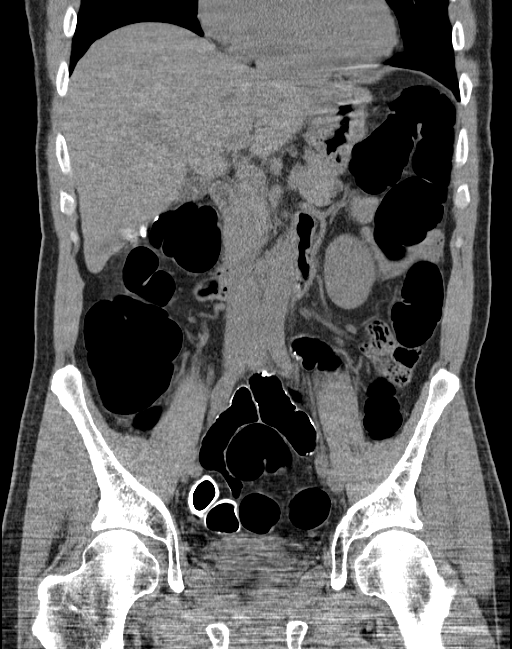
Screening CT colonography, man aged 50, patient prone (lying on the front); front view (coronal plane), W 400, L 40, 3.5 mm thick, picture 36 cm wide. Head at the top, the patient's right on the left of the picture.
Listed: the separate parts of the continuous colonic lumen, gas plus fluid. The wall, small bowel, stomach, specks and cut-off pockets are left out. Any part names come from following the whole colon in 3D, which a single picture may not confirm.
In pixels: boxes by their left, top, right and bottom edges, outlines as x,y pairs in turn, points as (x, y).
13 separate pieces of colon lumen.
Cecum near the ascending colon, on the patient's right, at (l=85, t=298, r=181, b=412): 4.6 cm wide, gas-filled, no fluid. Transverse colon, on the patient's right, at outline (140,247,151,252,157,262,156,267,138,285,138,290,142,290,157,272,163,272,172,282,172,291,164,302,131,290,125,282,124,271,129,255): 1.9 cm wide, gas-filled, no fluid. Cecum, on the patient's right, at (l=139, t=412, r=153, b=424): 0.5 cm wide, no fluid. Transverse colon running into the hepatic flexure, on the patient's right, at (l=150, t=205, r=219, b=270): 3.4 cm wide, a trace of fluid. Rectum, near the midline, at (l=226, t=568, r=272, b=586): 0.8 cm wide, 75% of it is fluid, not tagged, about 90 HU, fluid at (l=226, t=576, r=272, b=586). Sigmoid colon, near the midline, at (l=228, t=425, r=286, b=479): 2.4 cm wide, no fluid. Rectum, near the midline, at (l=232, t=588, r=264, b=599): 0.8 cm wide, fluid-filled, almost no gas, untagged (90 HU). Sigmoid colon, near the midline, at (l=240, t=494, r=278, b=531): 2.3 cm wide, gas-filled, no fluid. Sigmoid colon, on the patient's left, at (l=293, t=490, r=328, b=527): 1.8 cm wide, no fluid. Descending colon running into the splenic flexure, on the patient's left, at outline (413,87,434,90,451,106,446,180,434,181,416,171,415,156,426,137,420,119,415,122,414,134,409,135,411,146,397,180,385,183,378,191,367,191,351,168,353,149,397,115,397,110,390,106): 3.3 cm wide, gas only. Sigmoid-descending junction, on the patient's left, at (l=364, t=383, r=400, b=436): 2.1 cm wide, gas only. Transverse colon, on the patient's left, at (l=376, t=179, r=443, b=253): 3.0 cm wide, no fluid. Descending colon, on the patient's left, at (l=392, t=263, r=441, b=345): 2.5 cm wide, gas-filled, no fluid.